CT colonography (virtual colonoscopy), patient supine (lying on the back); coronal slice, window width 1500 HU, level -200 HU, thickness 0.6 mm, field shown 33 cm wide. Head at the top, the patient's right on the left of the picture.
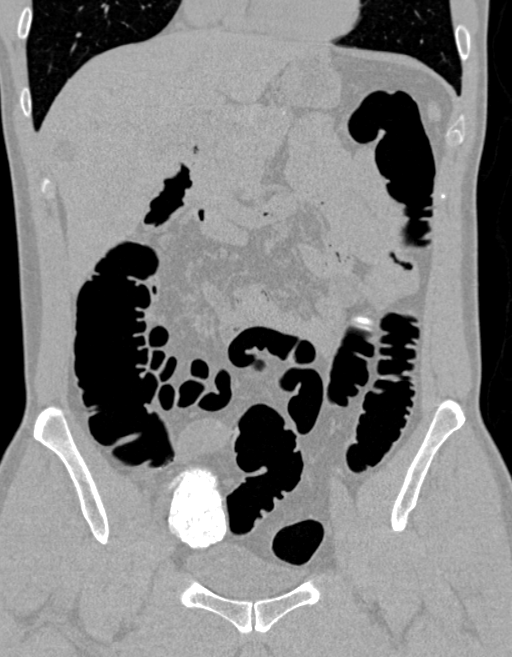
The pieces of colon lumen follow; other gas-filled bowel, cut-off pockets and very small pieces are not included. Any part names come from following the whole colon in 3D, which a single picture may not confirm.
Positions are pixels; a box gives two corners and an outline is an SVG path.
8 separate pieces of colon lumen.
1. Ascending colon near the cecum, on the patient's right: outline M126 242L148 247L157 260L146 278L125 277L145 286L149 296L145 308L133 307L143 314L135 320L145 326L131 336L143 337L138 351L146 348L144 364L134 365L144 368L137 375L150 373L156 381L142 405L162 423L172 451L156 466L151 459L131 464L113 452L137 440L140 431L107 445L95 439L89 418L100 411L97 404H85L75 370L78 296L100 275L99 262Z; 4.0 cm wide; gas-filled, no fluid.
2. Cecum, on the patient's right: x1=169 y1=468 x2=226 y2=547; 3.4 cm wide; filled with fluid, tagged bright, near 970 HU.
3. Sigmoid colon, near the midline: outline M256 405L272 408L282 418V429L295 436L292 451H299L302 466L292 489H282L280 499L274 495L271 509L261 507L260 516L255 517L250 529L238 534L230 527L227 497L247 477L268 471L265 465L245 471L237 462L239 422Z; 3.0 cm wide; filled with gas.
4. Sigmoid colon, on the patient's left: x1=273 y1=520 x2=322 y2=564; 2.4 cm wide; filled with gas.
5. Transverse colon, on the patient's left: outline M350 331L360 333L363 339L372 345L373 350L371 356L358 351L355 353V356L365 361L367 380L363 385L355 386L356 394L345 397L346 405H340L330 399L328 388L335 357Z; 2.0 cm wide; no fluid.
6. Sigmoid-descending junction, on the patient's left: outline M401 376L408 377L411 385L408 387L413 391L409 397L411 405L404 407L408 412L402 416L404 425L374 465L366 464L362 470H352L347 453L352 445L359 442L357 427L360 416L366 412L363 407L365 396L370 391L376 395L384 391L382 387L375 386L376 381L399 382L403 380Z; 2.5 cm wide; gas only.
7. Descending colon running into the left colic (splenic) flexure, on the patient's left: outline M377 91L388 95L401 91L408 95L415 102L428 140L434 174L431 204L422 209L431 215L418 219L426 221L428 229L418 239L427 241L422 245L408 240L407 206L389 193L387 184L391 181L381 173L376 161L377 146L387 131L379 128L373 139L362 143L349 130L354 112Z; 3.5 cm wide; gas-filled, no fluid.
8. Descending colon near the sigmoid colon, on the patient's left: x1=378 y1=314 x2=418 y2=374; 1.5 cm wide; gas-filled, no fluid.